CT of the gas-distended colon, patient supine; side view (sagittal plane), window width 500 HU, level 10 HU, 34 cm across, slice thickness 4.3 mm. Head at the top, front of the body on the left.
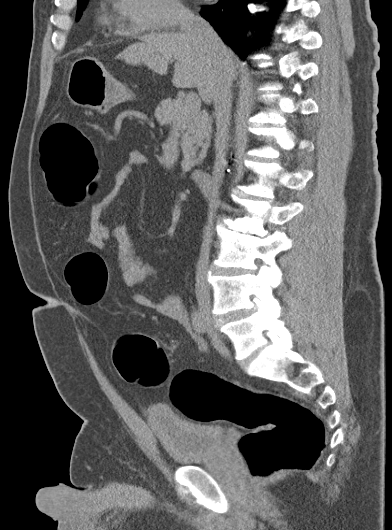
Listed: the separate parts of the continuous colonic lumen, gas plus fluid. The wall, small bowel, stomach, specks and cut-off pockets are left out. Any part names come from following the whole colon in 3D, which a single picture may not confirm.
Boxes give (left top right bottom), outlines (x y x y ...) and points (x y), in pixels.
The plane lies 2 cm right of the midline. 4 separate pieces of colon lumen.
1. Transverse colon: (40 124 97 202); 3.8 cm wide; gas-filled, no fluid.
2. Sigmoid colon: (65 253 106 303); 3.1 cm wide; gas-filled, no fluid.
3. Sigmoid colon: (113 336 167 384); 3.2 cm wide; no fluid.
4. Rectum near the sigmoid colon: outline (185 371 208 374 250 394 286 400 307 410 322 425 318 455 308 467 281 466 265 473 252 473 240 446 242 439 270 432 279 425 269 421 248 427 227 418 200 420 188 415 171 395 173 381); 4.1 cm wide; filled with gas.